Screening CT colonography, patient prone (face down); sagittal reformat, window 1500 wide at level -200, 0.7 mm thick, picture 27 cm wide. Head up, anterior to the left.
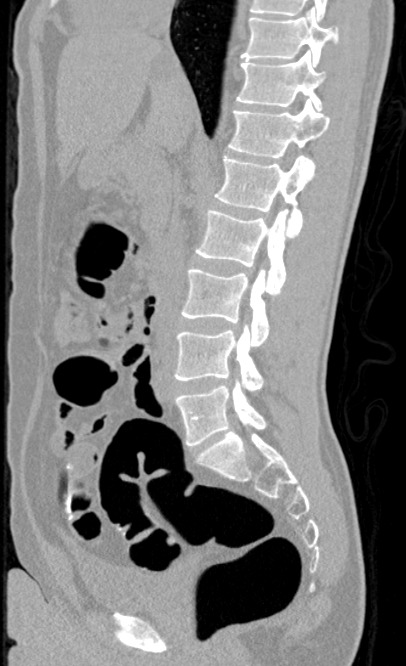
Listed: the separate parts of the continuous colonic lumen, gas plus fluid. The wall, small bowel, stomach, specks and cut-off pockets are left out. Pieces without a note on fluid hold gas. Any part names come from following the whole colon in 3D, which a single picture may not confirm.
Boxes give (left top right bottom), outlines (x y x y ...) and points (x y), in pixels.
The plane lies 1 cm right of the midline. The open lumen of the colon shows in 7 places.
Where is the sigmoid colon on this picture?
(66 491 89 513), 0.8 cm wide, fluid fills about 45%, tagged bright, near 510 HU, up to 5 mm deep, fluid at (66 491 72 513); (73 513 100 539), 1.4 cm wide; sigmoid colon near the rectum, outline (132 419 163 424 177 436 183 469 191 476 183 490 184 497 189 497 199 485 244 497 269 513 269 533 240 546 227 546 216 541 214 535 195 545 187 541 148 491 151 480 170 470 159 467 147 473 146 455 139 450 135 455 137 477 124 472 117 475 137 486 138 503 150 525 128 539 132 523 121 525 110 519 101 502 100 478 108 446 121 425), 3.2 cm wide; outline (158 529 164 531 167 535 165 542 169 547 178 544 179 552 177 556 171 559 165 568 160 570 149 569 145 565 142 567 136 564 130 556 130 548 133 544 145 540), 2.0 cm wide.
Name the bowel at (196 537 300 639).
Rectum, 4.3 cm wide.
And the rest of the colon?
Transverse colon, (53 356 117 405), 3.0 cm wide.
Transverse colon, outline (97 224 115 228 127 239 126 248 122 250 121 263 115 269 110 268 109 275 101 280 89 275 80 276 85 281 100 283 103 287 101 297 92 296 84 291 79 285 77 271 78 249 85 233 92 225), 2.7 cm wide.